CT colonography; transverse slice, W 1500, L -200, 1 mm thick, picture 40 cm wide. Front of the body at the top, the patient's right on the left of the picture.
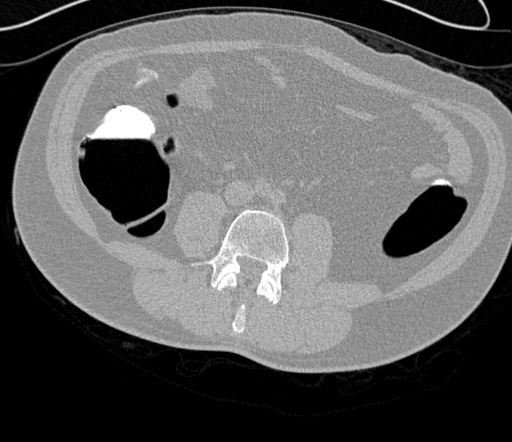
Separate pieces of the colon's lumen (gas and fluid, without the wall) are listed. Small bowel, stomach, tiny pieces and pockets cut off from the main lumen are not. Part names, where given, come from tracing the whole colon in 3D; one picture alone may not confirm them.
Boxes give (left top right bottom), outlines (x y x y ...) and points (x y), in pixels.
The fluid lies against the anterior wall of the bowel, so the patient is prone.
Level: about 3 cm above the iliac crests. The open lumen of the colon shows in 3 places.
Stretch from the ascending colon to the cecum, on the patient's right, at (79 105 168 222): 6.0 cm wide, about 20% fluid, tagged (770 HU), up to 29 mm deep, fluid at (88 105 150 141). Ascending colon, on the patient's right, at outline (161 212 164 213 163 222 159 228 151 234 139 236 132 234 128 231 129 229 144 223): 1.1 cm wide, no fluid. Descending colon, on the patient's left, at outline (439 179 449 183 455 197 465 200 461 216 446 233 424 248 407 255 389 255 383 244 386 235 410 205): 3.6 cm wide, under 5% fluid, contrast-tagged, about 550 HU, up to 6 mm deep, fluid at (432 179 449 186).